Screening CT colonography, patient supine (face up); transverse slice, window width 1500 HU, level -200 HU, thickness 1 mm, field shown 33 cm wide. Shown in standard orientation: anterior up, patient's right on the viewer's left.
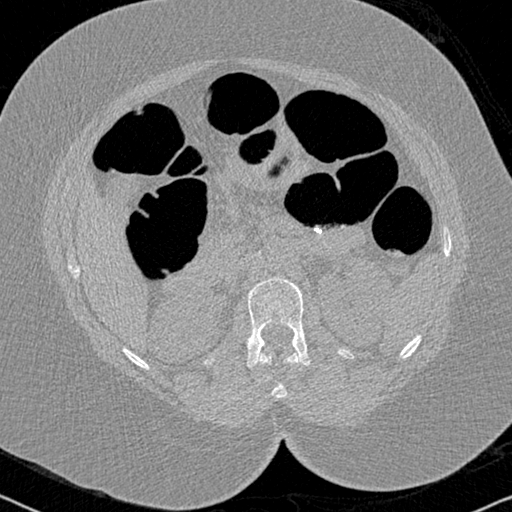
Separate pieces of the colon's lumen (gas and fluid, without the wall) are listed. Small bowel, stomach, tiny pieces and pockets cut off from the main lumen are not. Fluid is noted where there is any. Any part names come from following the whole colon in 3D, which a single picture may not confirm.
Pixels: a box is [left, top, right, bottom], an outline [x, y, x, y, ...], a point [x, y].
Height: about 9 cm above the iliac crests. 7 separate pieces of colon lumen.
1. Loop of colon, on the patient's right: [93, 104, 183, 174]; 3.7 cm wide.
2. Loop of colon, on the patient's right: [126, 178, 206, 278]; 3.7 cm wide.
3. Loop of colon, on the patient's right: outline [189, 146, 195, 150, 200, 156, 200, 163, 186, 173, 171, 175, 168, 172, 169, 168, 179, 155]; 1.2 cm wide.
4. Loop of colon, near the midline: [208, 73, 278, 133]; 3.6 cm wide.
5. Loop of colon, on the patient's left: [284, 91, 386, 162]; 4.1 cm wide.
6. Loop of colon, on the patient's left: outline [383, 151, 393, 156, 397, 178, 363, 220, 351, 224, 321, 223, 318, 232, 285, 206, 293, 184, 324, 173, 332, 178, 339, 193, 341, 183, 337, 172, 341, 168]; 3.0 cm wide; a little fluid, contrast-tagged, about 820 HU, up to 6 mm deep, fluid at [312, 224, 321, 232].
7. Loop of colon, on the patient's left: [372, 187, 430, 253]; 3.4 cm wide.